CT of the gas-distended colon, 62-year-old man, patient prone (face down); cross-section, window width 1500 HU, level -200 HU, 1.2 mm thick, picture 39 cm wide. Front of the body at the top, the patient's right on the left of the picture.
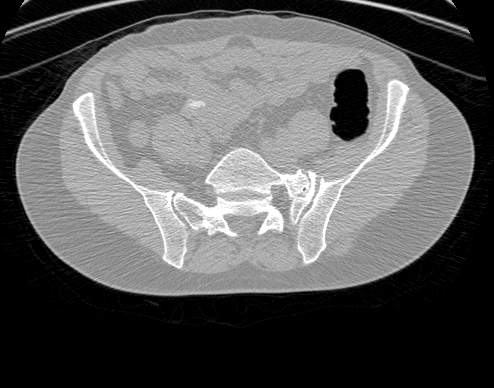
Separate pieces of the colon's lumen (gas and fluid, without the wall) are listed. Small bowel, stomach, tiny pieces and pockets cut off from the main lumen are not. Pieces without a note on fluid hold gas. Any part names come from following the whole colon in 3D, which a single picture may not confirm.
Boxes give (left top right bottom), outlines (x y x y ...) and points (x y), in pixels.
Level: about 5 cm below the top of the iliac crests. Colon lumen: one piece.
1. Colon, on the patient's left: (330 70 368 140); 2.5 cm wide.